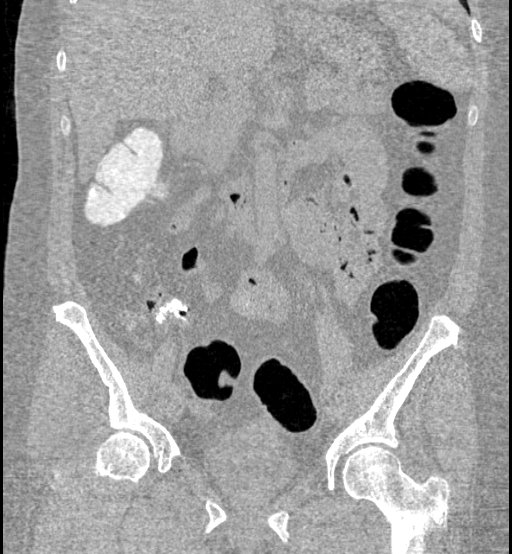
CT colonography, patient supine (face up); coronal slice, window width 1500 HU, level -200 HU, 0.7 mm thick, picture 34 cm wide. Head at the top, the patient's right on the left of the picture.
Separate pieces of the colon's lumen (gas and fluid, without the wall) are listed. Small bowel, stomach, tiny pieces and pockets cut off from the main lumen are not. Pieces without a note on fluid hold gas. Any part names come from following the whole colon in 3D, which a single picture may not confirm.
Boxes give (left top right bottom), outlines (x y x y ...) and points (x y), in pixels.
Colon lumen: 8 pieces.
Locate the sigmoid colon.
On the patient's right, (184 342 239 399), 2.4 cm wide; near the midline, outline (271 359 287 368 307 391 315 418 304 430 291 431 284 426 269 411 254 388 257 370), 2.8 cm wide.
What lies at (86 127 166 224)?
Ascending colon near the right colic (hepatic) flexure, 3.9 cm wide, fluid-filled, almost no gas, tagged (420 HU).
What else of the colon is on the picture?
Junction of the sigmoid and descending colon, on the patient's left, (371 281 417 348), 2.9 cm wide.
Splenic flexure, on the patient's left, (392 81 455 125), 2.8 cm wide.
Descending colon, on the patient's left, (392 209 432 250), 1.8 cm wide.
Descending colon, on the patient's left, (394 250 411 261), 0.5 cm wide.
Descending colon, on the patient's left, (403 168 435 195), 1.6 cm wide.